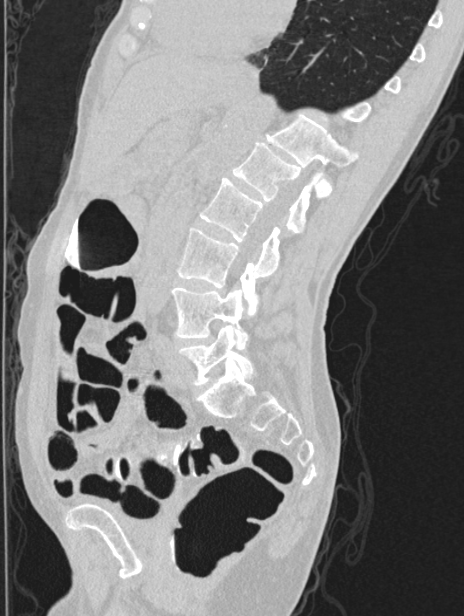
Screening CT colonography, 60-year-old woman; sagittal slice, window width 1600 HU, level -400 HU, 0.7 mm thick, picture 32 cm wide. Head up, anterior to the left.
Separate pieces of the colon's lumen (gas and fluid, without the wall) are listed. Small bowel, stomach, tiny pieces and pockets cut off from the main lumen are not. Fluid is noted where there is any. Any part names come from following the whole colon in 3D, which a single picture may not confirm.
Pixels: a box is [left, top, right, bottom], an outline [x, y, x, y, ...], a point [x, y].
Patient prone (lying on the front): fluid settles along the anterior wall.
The plane lies 2 cm left of the midline. 6 separate pieces of colon lumen.
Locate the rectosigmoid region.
Outline [258, 451, 276, 453, 284, 458, 291, 467, 291, 479, 286, 483, 283, 483, 282, 481, 273, 477, 262, 467, 254, 464, 253, 457], 1.4 cm wide.
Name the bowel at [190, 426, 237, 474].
Sigmoid colon, 1.5 cm wide, gas-filled; some tagged residue lies along the wall.
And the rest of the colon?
Transverse colon, [66, 199, 137, 268], 4.0 cm wide, about 15% fluid, tagged (950 HU), fluid at [66, 221, 87, 268].
Sigmoid colon, [120, 459, 128, 478], 0.5 cm wide, gas-filled; some tagged residue lies along the wall.
Rectum, outline [245, 467, 270, 482, 283, 494, 282, 499, 267, 517, 250, 515, 245, 519, 259, 528, 240, 551, 221, 556, 206, 575, 186, 572, 173, 560, 170, 544, 175, 529, 183, 526, 180, 515, 211, 481], 4.4 cm wide, a little fluid, tagged bright, near 320 HU, fluid at [170, 531, 177, 565].
Sigmoid colon, [179, 447, 188, 473], 0.5 cm wide, gas-filled; some tagged residue lies along the wall.